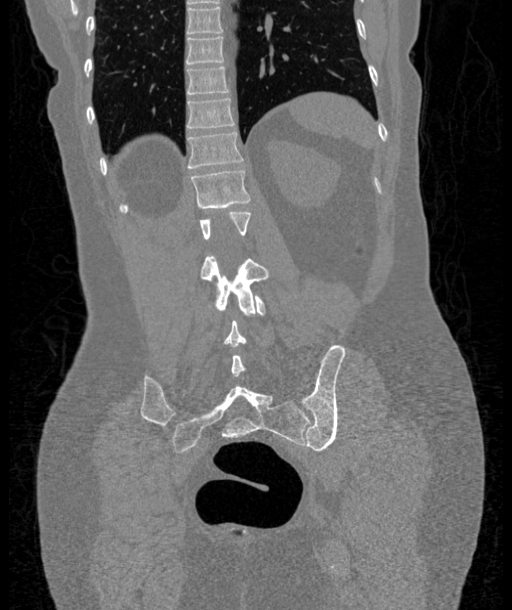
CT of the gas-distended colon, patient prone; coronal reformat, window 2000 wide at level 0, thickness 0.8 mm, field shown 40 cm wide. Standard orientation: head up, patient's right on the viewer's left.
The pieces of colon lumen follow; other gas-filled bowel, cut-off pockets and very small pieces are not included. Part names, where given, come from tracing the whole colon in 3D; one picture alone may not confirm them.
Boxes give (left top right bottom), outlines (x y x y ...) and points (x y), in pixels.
The open lumen of the colon shows in one place.
1. Rectum near the sigmoid colon, near the midline: (196 442 301 527); 3.3 cm wide; gas-filled, no fluid.